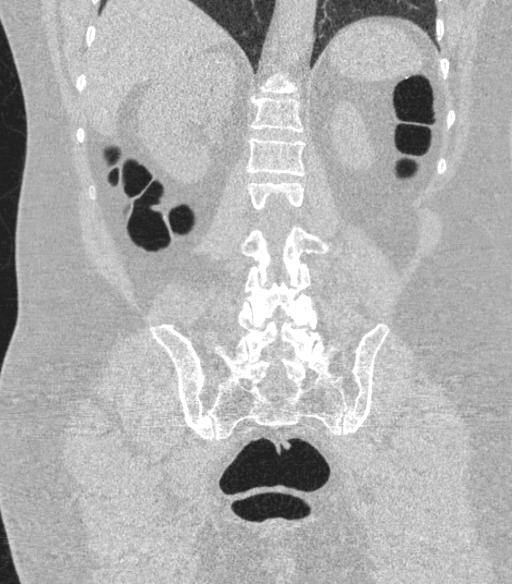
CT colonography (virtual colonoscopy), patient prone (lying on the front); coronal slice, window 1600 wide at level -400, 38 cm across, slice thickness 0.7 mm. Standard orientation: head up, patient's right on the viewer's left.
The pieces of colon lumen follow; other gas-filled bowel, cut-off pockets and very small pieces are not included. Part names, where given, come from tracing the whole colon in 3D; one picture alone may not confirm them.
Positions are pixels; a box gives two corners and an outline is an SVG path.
8 separate pieces of colon lumen.
1. Hepatic flexure, on the patient's right: x1=124 y1=161 x2=150 y2=196; 1.7 cm wide; gas only.
2. Hepatic flexure, on the patient's right: outline M153 182L161 185V192L157 197V202L149 204L148 208L158 212L167 230L169 240L156 250H148L133 240L128 224L133 213L135 200L139 199Z; 2.5 cm wide; no fluid.
3. Transverse colon near the hepatic flexure, on the patient's right: x1=170 y1=206 x2=192 y2=233; 1.6 cm wide; gas only.
4. Rectum near the sigmoid colon, near the midline: x1=220 y1=439 x2=328 y2=493; 3.1 cm wide; gas only.
5. Rectum, near the midline: x1=232 y1=494 x2=309 y2=520; 1.8 cm wide; no fluid.
6. Descending colon running into the left colic (splenic) flexure, on the patient's left: x1=394 y1=76 x2=433 y2=123; 2.8 cm wide; gas only.
7. Descending colon near the left colic (splenic) flexure, on the patient's left: x1=395 y1=124 x2=429 y2=155; 2.1 cm wide; gas only.
8. Descending colon, on the patient's left: x1=397 y1=160 x2=414 y2=176; 1.0 cm wide; filled with gas.